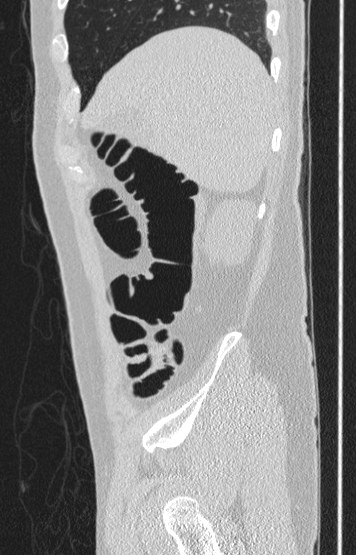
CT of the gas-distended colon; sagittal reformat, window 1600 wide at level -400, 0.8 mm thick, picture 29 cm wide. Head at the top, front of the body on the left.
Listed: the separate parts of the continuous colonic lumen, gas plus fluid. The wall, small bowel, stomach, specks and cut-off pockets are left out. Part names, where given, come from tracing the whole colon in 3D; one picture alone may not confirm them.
Boxes give (left top right bottom), outlines (x y x y ...) and points (x y), in pixels.
Position: supine (lying on the back), as the fluid layers on the back side.
The plane lies 11 cm right of the midline. 5 separate pieces of colon lumen.
Loop of colon at outline (103 189 113 191 116 197 112 200 121 202 108 213 124 206 127 214 116 219 130 217 135 220 135 229 140 236 140 243 132 250 136 252 132 257 124 257 107 245 95 224 94 219 101 215 92 214 91 203 94 196): 2.6 cm wide, filled with gas. Loop of colon at (92 134 101 145): 0.6 cm wide, gas-filled, no fluid. Loop of colon at (98 135 114 157): 0.7 cm wide, gas only. Loop of colon at outline (120 139 125 139 129 146 119 157 117 162 110 165 106 163 106 160 111 150): 1.0 cm wide, gas only. Loop of colon at outline (136 147 175 167 174 172 183 176 181 183 194 182 196 193 188 198 200 200 204 206 197 219 200 266 194 283 182 298 181 308 173 310 173 318 166 323 158 317 156 323 149 323 122 312 116 308 112 294 111 283 121 275 127 277 128 296 132 297 132 278 138 281 141 275 152 280 153 263 179 264 153 256 148 238 149 212 142 207 145 200 136 199 137 191 130 192 125 185 135 173 123 180 115 175 115 169): 4.1 cm wide, 5% of it is fluid, untagged (20 HU), up to 12 mm deep, fluid at (190 200 204 285).